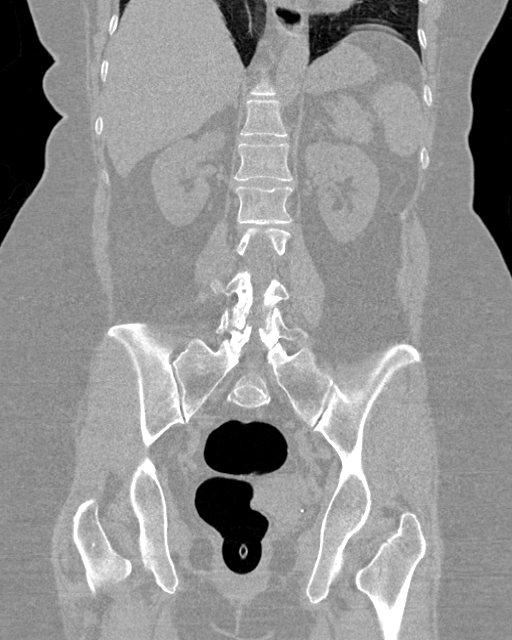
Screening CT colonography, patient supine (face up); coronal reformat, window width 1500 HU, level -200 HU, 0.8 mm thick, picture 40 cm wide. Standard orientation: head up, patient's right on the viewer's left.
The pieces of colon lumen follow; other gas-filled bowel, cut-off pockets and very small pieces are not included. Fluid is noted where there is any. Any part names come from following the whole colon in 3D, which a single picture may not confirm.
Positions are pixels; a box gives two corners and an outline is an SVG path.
The open lumen of the colon shows in 2 places.
1. Rectum, near the midline: outline M216 477L248 483L252 494L248 505L267 521L259 541V559L245 572L235 571L227 565L223 557L225 538L200 516L195 504L199 486Z; 3.9 cm wide.
2. Upper rectum or lowest sigmoid colon, near the midline: x1=204 y1=421 x2=286 y2=473; 4.0 cm wide.